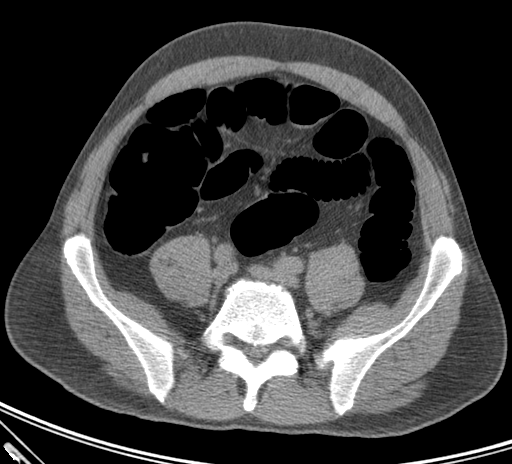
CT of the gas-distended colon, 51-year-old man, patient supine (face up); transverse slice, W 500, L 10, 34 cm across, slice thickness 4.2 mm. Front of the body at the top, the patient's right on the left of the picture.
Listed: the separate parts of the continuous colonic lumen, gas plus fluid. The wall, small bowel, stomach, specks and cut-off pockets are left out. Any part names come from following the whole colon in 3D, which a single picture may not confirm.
In pixels: boxes by their left, top, right and bottom edges, outlines as x,y pairs in turn, points as (x, y).
The slice lies about 3 cm below the iliac crests. Colon lumen: 4 pieces.
1. Stretch from the ascending colon to the cecum, on the patient's right: (l=105, t=127, r=204, b=251); 4.1 cm wide; gas-filled, no fluid.
2. Cecum, on the patient's right: outline (199,125,201,125,207,131,209,129,211,130,216,137,218,142,218,151,216,154,212,154,204,140,196,131,196,128); 0.8 cm wide; filled with gas.
3. Sigmoid colon, near the midline: (l=232, t=195, r=317, b=254); 3.1 cm wide; filled with gas.
4. Sigmoid colon near the descending colon, on the patient's left: outline (376,141,390,143,384,150,400,148,409,168,408,183,413,192,408,209,410,217,406,221,410,229,406,236,398,239,406,244,396,250,398,253,408,251,408,258,402,267,381,280,369,277,362,261,362,256,368,253,359,245,364,226,376,216,371,209,372,200,383,187,375,165,379,153,373,153,370,148); 2.4 cm wide; filled with gas.